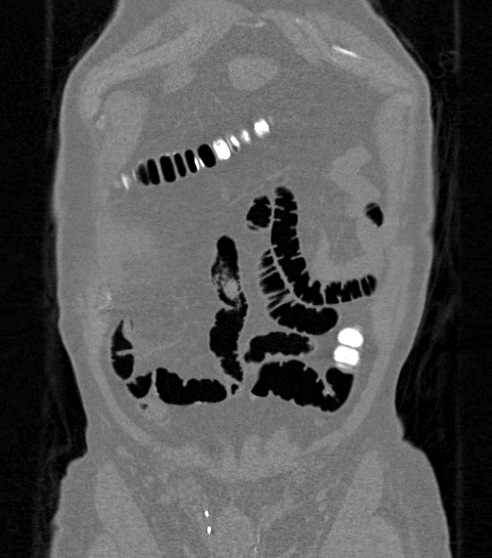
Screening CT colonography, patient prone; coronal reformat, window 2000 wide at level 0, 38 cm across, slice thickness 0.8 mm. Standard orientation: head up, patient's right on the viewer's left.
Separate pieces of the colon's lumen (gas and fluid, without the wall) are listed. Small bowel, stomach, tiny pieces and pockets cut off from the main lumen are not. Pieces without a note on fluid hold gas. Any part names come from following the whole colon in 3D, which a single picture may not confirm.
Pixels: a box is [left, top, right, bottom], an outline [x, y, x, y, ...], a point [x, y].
The open lumen of the colon shows in 9 places.
1. Transverse colon, on the patient's right: [138, 160, 158, 185]; 1.4 cm wide; almost all gas.
2. Transverse colon, on the patient's right: [160, 157, 174, 180]; 0.9 cm wide.
3. Transverse colon, on the patient's right: [175, 154, 185, 175]; 0.5 cm wide.
4. Transverse colon, on the patient's right: outline [204, 144, 206, 144, 210, 148, 212, 155, 214, 157, 214, 164, 211, 166, 196, 165, 195, 171, 192, 171, 189, 167, 185, 153, 187, 151, 190, 151, 193, 155, 194, 160, 200, 159, 201, 158, 198, 149, 201, 145]; 1.1 cm wide; fluid fills about 15%, contrast-tagged, about 1240 HU, fluid at [194, 159, 205, 165].
5. Transverse colon, near the midline: [213, 136, 239, 159]; 1.4 cm wide; filled with fluid, contrast-tagged, about 1600 HU.
6. Transverse colon, near the midline: [240, 130, 249, 141]; 0.6 cm wide; fluid-filled, almost no gas, tagged bright, near 840 HU.
7. Transverse colon, near the midline: [252, 120, 270, 135]; 1.2 cm wide; filled with fluid, tagged (1390 HU).
8. Sigmoid colon near the descending colon, on the patient's left: outline [290, 360, 303, 363, 304, 372, 308, 368, 316, 374, 314, 381, 318, 383, 320, 380, 322, 383, 321, 393, 324, 397, 336, 395, 326, 376, 330, 369, 351, 375, 345, 399, 331, 411, 323, 410, 319, 404, 311, 402, 297, 403, 293, 397, 286, 399, 271, 389, 267, 390, 266, 395, 253, 393, 265, 364, 278, 362, 278, 366, 282, 367, 283, 362]; 2.6 cm wide.
9. Sigmoid-descending junction, on the patient's left: [334, 328, 363, 368]; 1.7 cm wide; fluid-filled, almost no gas, contrast-tagged, about 1390 HU.